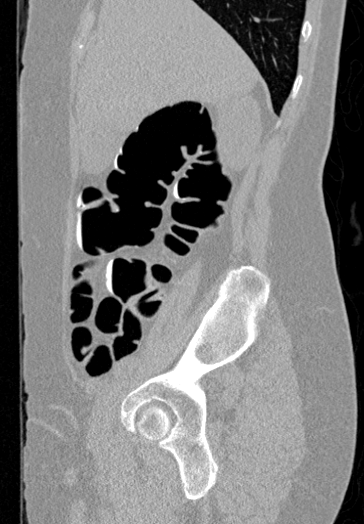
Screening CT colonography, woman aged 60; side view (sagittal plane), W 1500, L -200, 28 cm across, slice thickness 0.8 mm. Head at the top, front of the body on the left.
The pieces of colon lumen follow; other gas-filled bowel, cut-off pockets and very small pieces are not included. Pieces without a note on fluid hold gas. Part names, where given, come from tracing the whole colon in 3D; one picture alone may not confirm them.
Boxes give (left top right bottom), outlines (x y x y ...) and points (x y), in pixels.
Patient prone: fluid settles along the front wall.
The plane lies 6 cm right of the midline. Colon lumen: 7 pieces.
1. Transverse colon running into the right colic (hepatic) flexure: outline (184 101 199 103 200 115 205 108 214 147 203 150 198 143 189 154 185 144 179 146 184 162 170 172 171 182 156 180 165 198 160 204 143 202 161 212 149 229 149 242 86 252 77 240 79 195 95 188 100 197 84 209 107 202 118 213 119 195 107 179 114 170 126 173 118 166 125 141 144 119); 4.1 cm wide; under 5% fluid, tagged (540 HU), up to 7 mm deep, fluid at (77 195 85 247).
2. Cecum: (107 258 145 302); 2.6 cm wide; fluid fills about 15%, tagged (780 HU), up to 5 mm deep, fluid at (107 261 113 290).
3. Cecum: outline (154 291 156 291 143 300 145 303 159 301 160 302 157 308 151 314 142 313 139 308 139 301 142 297); 0.9 cm wide.
4. Upper cecum or lowest ascending colon: outline (167 234 178 239 188 248 188 251 184 254 179 254 167 246 165 243 165 237); 1.0 cm wide.
5. Ascending colon near the right colic (hepatic) flexure: (172 162 230 227); 2.7 cm wide; gas-filled; some tagged residue lies along the wall.
6. Upper cecum or lowest ascending colon: outline (174 225 184 229 196 231 197 234 194 241 189 242 173 231 172 227); 0.9 cm wide.
7. Ascending colon near the right colic (hepatic) flexure: (198 151 216 160); 0.6 cm wide.